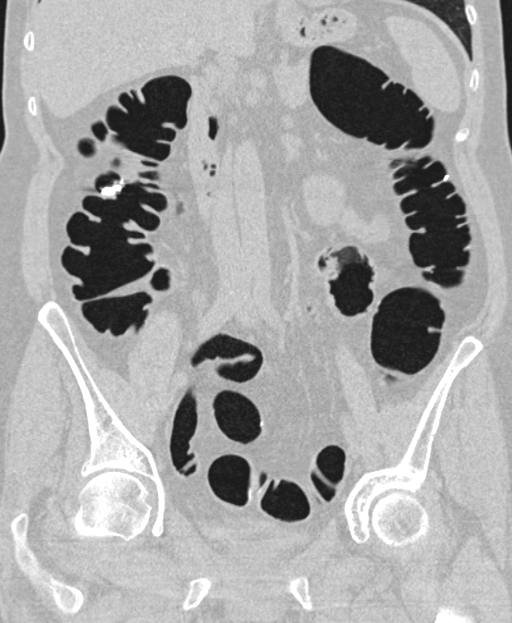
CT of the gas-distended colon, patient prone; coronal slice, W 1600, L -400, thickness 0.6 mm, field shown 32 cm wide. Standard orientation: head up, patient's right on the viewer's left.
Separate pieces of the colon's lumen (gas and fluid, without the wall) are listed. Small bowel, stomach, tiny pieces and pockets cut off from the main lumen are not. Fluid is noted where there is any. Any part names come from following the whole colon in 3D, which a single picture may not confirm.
Pixels: a box is [left, top, right, bottom], an outline [x, y, x, y, ...], a point [x, y].
Colon lumen: 13 pieces.
Ascending colon near the cecum, on the patient's right, at outline [111, 173, 125, 184, 154, 184, 157, 187, 140, 187, 164, 197, 165, 205, 160, 210, 139, 203, 143, 210, 157, 217, 158, 224, 153, 229, 141, 227, 131, 218, 121, 223, 128, 232, 143, 235, 128, 236, 126, 242, 133, 246, 148, 244, 151, 250, 143, 256, 153, 264, 140, 277, 80, 300, 73, 287, 83, 287, 84, 283, 67, 270, 62, 256, 67, 247, 88, 256, 91, 247, 72, 242, 67, 225, 76, 212, 90, 221, 101, 222, 100, 216, 84, 208, 83, 201, 88, 196, 116, 200, 116, 195, 106, 195, 96, 188, 97, 179]: 3.0 cm wide, fluid fills about 5%, tagged (880 HU), fluid at [99, 179, 125, 195]. Transverse colon near the hepatic flexure, on the patient's right, at [79, 141, 92, 154]: 0.7 cm wide. Cecum, on the patient's right, at [83, 293, 150, 334]: 2.0 cm wide. Transverse colon near the hepatic flexure, on the patient's right, at [92, 123, 106, 140]: 0.8 cm wide. Hepatic flexure running into the ascending colon, on the patient's right, at outline [162, 77, 183, 79, 190, 88, 190, 95, 182, 127, 169, 121, 160, 124, 162, 128, 173, 130, 174, 136, 172, 140, 156, 139, 157, 143, 169, 146, 165, 158, 157, 159, 131, 150, 117, 140, 118, 133, 109, 126, 107, 114, 110, 107, 128, 113, 119, 100, 123, 93, 132, 100, 132, 91, 139, 103, 145, 104, 142, 88]: 2.6 cm wide. Sigmoid colon, near the midline, at [209, 455, 249, 504]: 2.5 cm wide. Sigmoid colon, near the midline, at [214, 391, 259, 443]: 2.5 cm wide. Sigmoid colon, on the patient's left, at [262, 480, 308, 520]: 2.2 cm wide. Descending colon running into the splenic flexure, on the patient's left, at outline [322, 46, 355, 56, 380, 70, 387, 77, 380, 86, 382, 90, 391, 82, 403, 87, 403, 95, 407, 90, 414, 93, 422, 102, 417, 110, 426, 109, 425, 119, 432, 119, 426, 144, 408, 147, 410, 141, 406, 140, 396, 147, 387, 147, 385, 141, 377, 144, 367, 136, 351, 135, 329, 121, 310, 90, 312, 55]: 4.2 cm wide. Sigmoid colon, on the patient's left, at [312, 475, 333, 500]: 0.6 cm wide. Sigmoid colon, on the patient's left, at [317, 446, 344, 483]: 1.6 cm wide. Junction of the sigmoid and descending colon, on the patient's left, at [371, 288, 443, 373]: 3.5 cm wide. Transverse colon, on the patient's left, at outline [424, 157, 429, 160, 423, 169, 438, 161, 445, 171, 430, 187, 450, 183, 453, 191, 445, 199, 456, 194, 464, 205, 463, 213, 454, 218, 464, 217, 455, 227, 466, 225, 468, 229, 469, 240, 462, 248, 468, 252, 467, 261, 454, 267, 461, 274, 459, 282, 450, 286, 427, 279, 424, 272, 432, 274, 436, 266, 417, 265, 410, 250, 411, 235, 427, 230, 424, 225, 413, 229, 407, 224, 406, 217, 418, 211, 405, 213, 401, 203, 418, 189, 399, 193, 395, 188, 407, 176, 395, 177, 397, 171, 414, 165, 408, 161]: 2.6 cm wide.